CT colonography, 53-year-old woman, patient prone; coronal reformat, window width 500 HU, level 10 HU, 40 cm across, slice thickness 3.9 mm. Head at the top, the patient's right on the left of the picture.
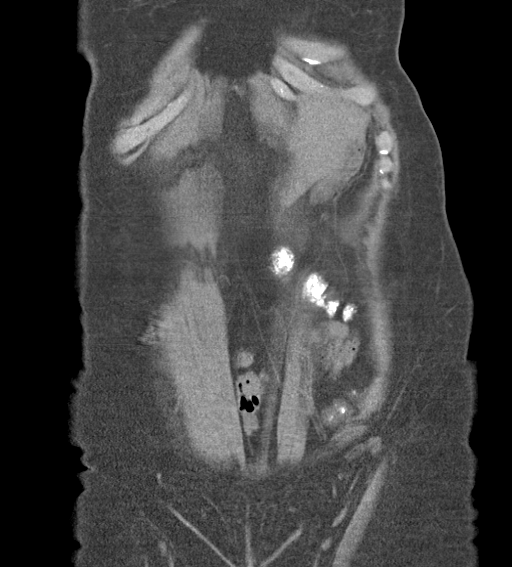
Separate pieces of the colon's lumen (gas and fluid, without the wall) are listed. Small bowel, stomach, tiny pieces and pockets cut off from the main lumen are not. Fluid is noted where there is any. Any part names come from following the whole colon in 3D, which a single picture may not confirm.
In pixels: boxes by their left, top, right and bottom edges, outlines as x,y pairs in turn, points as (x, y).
The open lumen of the colon shows in 3 places.
1. Transverse colon, near the midline: outline (278,246,288,247,288,251,287,252,287,254,289,255,289,257,288,258,288,260,289,261,289,284,281,284,280,282,278,282,271,278,271,277,275,276,277,274,277,271,279,269,281,269,282,268,282,267,279,265,279,263,282,258,282,257,280,255,280,251,287,251,288,250,286,248,282,248,281,249,279,249,277,251,273,251,273,248,274,247,277,247); 1.1 cm wide; fluid-filled, almost no gas, contrast-tagged, about 310 HU.
2. Transverse colon, on the patient's left: outline (317,272,319,273,317,277,319,278,320,283,323,286,323,290,320,294,321,299,327,301,328,298,336,298,337,306,333,311,329,311,323,305,317,305,315,301,312,301,310,304,310,281,312,280,313,275,315,275); 1.1 cm wide; filled with fluid, tagged bright, near 300 HU.
3. Sigmoid colon, on the patient's left: outline (332,405,334,405,335,408,349,409,349,411,346,413,346,416,342,417,344,418,344,424,319,423,319,421,322,418,327,416,325,415,325,412,330,409); 1.2 cm wide; filled with fluid, untagged (40 HU).